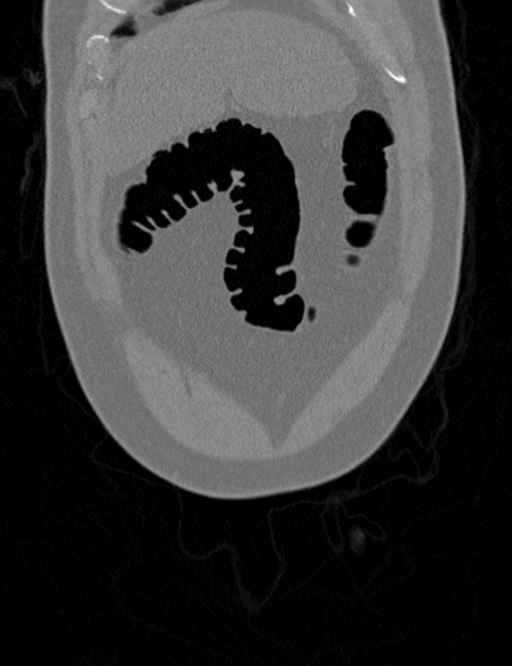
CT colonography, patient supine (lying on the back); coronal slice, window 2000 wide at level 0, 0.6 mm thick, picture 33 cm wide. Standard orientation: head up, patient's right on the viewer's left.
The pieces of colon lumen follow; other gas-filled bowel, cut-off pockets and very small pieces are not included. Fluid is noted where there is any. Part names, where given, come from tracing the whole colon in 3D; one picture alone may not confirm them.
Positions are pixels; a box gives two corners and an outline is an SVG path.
3 separate pieces of colon lumen.
| Part | Side | Place | Width |
| --- | --- | --- | --- |
| transverse colon running into the right colic (hepatic) flexure | near the midline | outline M229 119L271 134L293 170L298 226L290 261L274 273L292 270L295 281L289 292L272 298L276 305L296 294L302 300L293 329L249 322L247 310L231 302L243 289L227 286L225 269L238 267L227 263V255L231 249L245 252L234 243L238 232H254L252 224L239 222L252 210L238 211L243 200L230 196L236 185L246 184L241 169L229 170L231 182L223 191L213 179L207 182L212 196L205 201L190 189L194 206L173 193L185 212L173 219L161 208L169 222L164 227L148 214L153 229L132 219L150 237L141 252L121 241L128 190L147 183L155 154L170 153L177 143L188 148L191 134L213 133Z | 3.2 cm |
| transverse colon near the left colic (splenic) flexure | on the patient's left | x1=342 y1=110 x2=392 y2=213 | 2.5 cm |
| transverse colon | on the patient's left | x1=347 y1=223 x2=373 y2=246 | 1.4 cm |